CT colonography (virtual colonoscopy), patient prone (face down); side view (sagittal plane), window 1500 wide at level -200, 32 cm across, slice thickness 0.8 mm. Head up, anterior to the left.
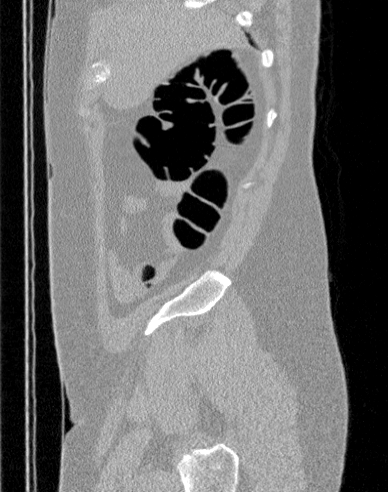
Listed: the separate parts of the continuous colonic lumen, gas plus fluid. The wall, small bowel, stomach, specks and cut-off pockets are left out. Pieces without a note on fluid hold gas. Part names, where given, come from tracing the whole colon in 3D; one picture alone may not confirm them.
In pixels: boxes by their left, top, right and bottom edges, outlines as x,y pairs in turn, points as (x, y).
The plane lies 13 cm right of the midline. The open lumen of the colon shows in 6 places.
Transverse colon running into the hepatic flexure at outline (221,50,230,52,247,87,222,103,229,82,214,95,217,79,208,87,194,68,197,84,184,84,205,96,184,100,209,104,213,149,203,154,206,161,198,169,188,167,187,178,171,179,165,165,165,179,158,178,134,143,151,146,137,130,139,120,152,116,163,131,172,128,160,114,173,111,154,108,161,100,155,91): 3.5 cm wide. Cecum at outline (177,220,183,221,194,230,203,234,203,240,198,246,191,248,184,246,181,243,174,230,174,224): 1.6 cm wide. Cecum at outline (185,193,210,206,217,213,219,217,211,229,207,230,179,213,178,204,184,197): 1.8 cm wide. Cecum near the ascending colon at (l=191, t=171, r=226, b=206): 2.3 cm wide. Ascending colon near the hepatic flexure at (l=223, t=104, r=253, b=125): 1.4 cm wide. Ascending colon at outline (249,122,251,122,250,127,239,142,233,142,228,139,225,132,227,130,238,128): 1.1 cm wide.